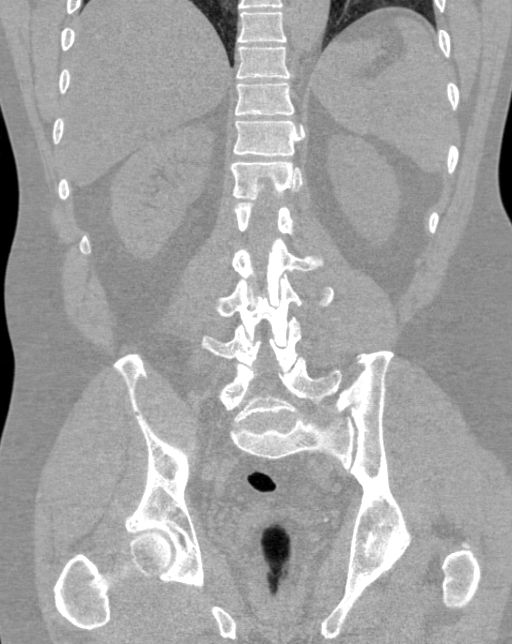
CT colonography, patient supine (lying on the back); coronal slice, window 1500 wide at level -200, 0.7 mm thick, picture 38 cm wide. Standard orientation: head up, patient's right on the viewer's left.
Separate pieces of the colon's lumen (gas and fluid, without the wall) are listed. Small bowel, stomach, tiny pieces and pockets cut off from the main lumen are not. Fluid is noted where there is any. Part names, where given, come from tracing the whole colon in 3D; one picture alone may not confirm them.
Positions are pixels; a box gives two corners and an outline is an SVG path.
The open lumen of the colon shows in 2 places.
1. Upper rectum or lowest sigmoid colon, near the midline: x1=249 y1=473 x2=274 y2=490; 1.2 cm wide.
2. Rectum, near the midline: outline M274 529L283 534L280 536L284 539L281 542L284 543L287 540L283 545L287 554L279 560V566H275L279 564L269 557L271 555L266 550L269 546L264 542L269 537L270 531L273 533Z; 1.2 cm wide.